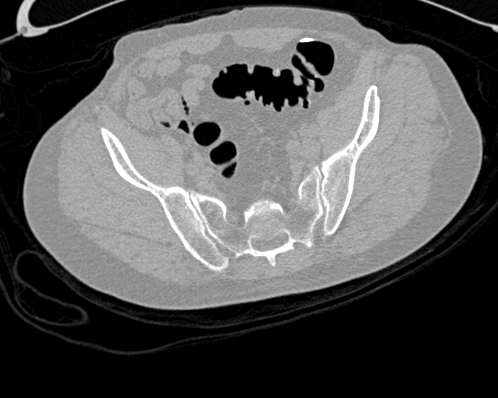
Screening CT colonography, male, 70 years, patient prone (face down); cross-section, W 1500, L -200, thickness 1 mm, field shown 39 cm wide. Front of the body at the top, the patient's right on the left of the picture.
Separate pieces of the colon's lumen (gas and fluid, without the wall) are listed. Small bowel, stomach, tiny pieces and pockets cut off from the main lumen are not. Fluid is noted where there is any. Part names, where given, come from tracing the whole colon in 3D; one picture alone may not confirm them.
Pixels: a box is [left, top, right, bottom], an outline [x, y, x, y, ...], a point [x, y].
Level: about 8 cm below the top of the iliac crests. The open lumen of the colon shows in 6 places.
1. Sigmoid colon, on the patient's right: [194, 123, 219, 144]; 1.6 cm wide.
2. Sigmoid colon, near the midline: [210, 142, 235, 163]; 1.3 cm wide.
3. Sigmoid colon, near the midline: outline [236, 64, 245, 65, 249, 75, 254, 72, 255, 66, 271, 69, 274, 77, 279, 77, 283, 70, 289, 70, 292, 82, 296, 86, 302, 85, 302, 77, 305, 78, 307, 84, 304, 98, 307, 106, 304, 106, 304, 98, 298, 95, 297, 102, 291, 105, 285, 97, 280, 109, 277, 110, 272, 101, 264, 104, 261, 94, 257, 99, 254, 89, 246, 90, 245, 97, 219, 95, 213, 88, 214, 80, 219, 77, 221, 71, 226, 74, 227, 67]; 2.1 cm wide.
4. Sigmoid colon, near the midline: [223, 164, 235, 176]; 0.5 cm wide.
5. Sigmoid colon, on the patient's left: outline [294, 56, 296, 56, 299, 59, 300, 63, 314, 78, 319, 79, 322, 82, 322, 89, 317, 91, 315, 89, 315, 80, 305, 76, 293, 64, 292, 59]; 0.6 cm wide.
6. Sigmoid colon, on the patient's left: outline [302, 38, 311, 38, 314, 42, 320, 42, 330, 47, 333, 60, 328, 73, 321, 74, 316, 69, 315, 65, 308, 61, 306, 57, 297, 49, 297, 45, 301, 42]; 1.8 cm wide; about 5% fluid, tagged (1590 HU), up to 4 mm deep, fluid at [301, 38, 313, 42].